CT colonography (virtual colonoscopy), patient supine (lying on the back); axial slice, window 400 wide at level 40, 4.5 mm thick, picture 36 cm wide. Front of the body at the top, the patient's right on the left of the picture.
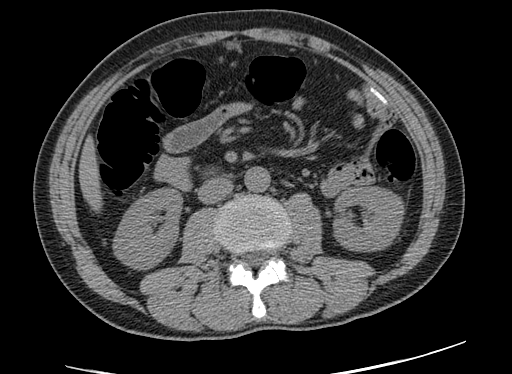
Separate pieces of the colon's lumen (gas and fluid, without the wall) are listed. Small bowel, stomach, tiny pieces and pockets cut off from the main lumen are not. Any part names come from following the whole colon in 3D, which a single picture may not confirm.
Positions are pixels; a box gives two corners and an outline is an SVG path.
The slice lies about 6 cm above the iliac crests. 4 separate pieces of colon lumen.
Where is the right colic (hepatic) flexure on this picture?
On the patient's right, x1=159 y1=62 x2=204 y2=115, 2.9 cm wide, filled with gas.
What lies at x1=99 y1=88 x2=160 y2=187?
Ascending colon near the right colic (hepatic) flexure, 3.5 cm wide, gas-filled, no fluid.
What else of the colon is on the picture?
Transverse colon, near the midline, x1=251 y1=57 x2=304 y2=101, 2.5 cm wide, no fluid.
Descending colon, on the patient's left, outline M390 131H395L402 135L409 145L413 155L412 169L408 175L404 177L397 176L391 169L400 163V159L397 156H385L382 158L378 156L379 143L383 136Z, 1.8 cm wide, filled with gas.